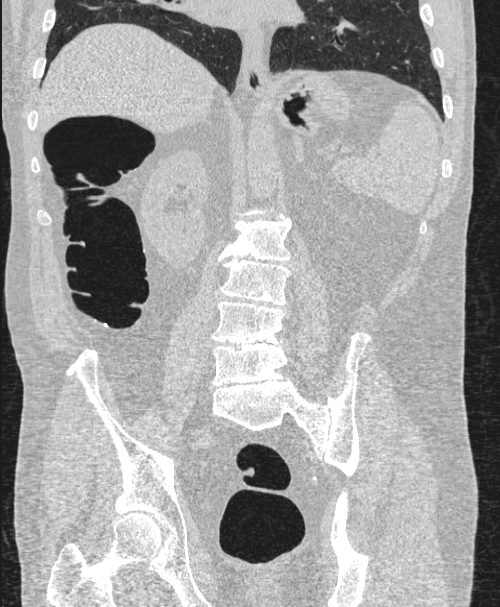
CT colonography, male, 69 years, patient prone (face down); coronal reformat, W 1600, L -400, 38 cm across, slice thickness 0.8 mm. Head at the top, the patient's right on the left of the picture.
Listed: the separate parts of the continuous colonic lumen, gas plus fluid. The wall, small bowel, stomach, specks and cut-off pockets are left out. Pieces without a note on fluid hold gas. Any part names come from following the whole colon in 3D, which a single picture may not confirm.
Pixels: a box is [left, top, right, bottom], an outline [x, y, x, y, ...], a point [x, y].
The open lumen of the colon shows in 4 places.
1. Right colic (hepatic) flexure, on the patient's right: [44, 116, 154, 189]; 4.6 cm wide.
2. Ascending colon, on the patient's right: [64, 189, 148, 328]; 5.1 cm wide.
3. Rectum: [220, 490, 304, 562]; 5.3 cm wide.
4. Upper rectum or lowest sigmoid colon: [237, 444, 290, 489]; 2.5 cm wide.